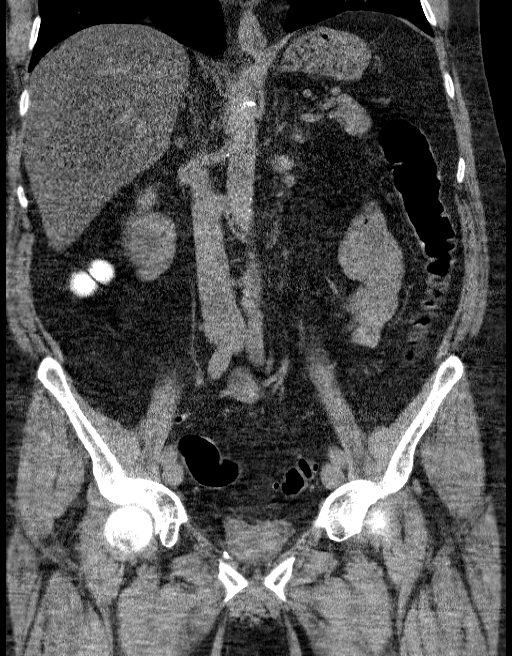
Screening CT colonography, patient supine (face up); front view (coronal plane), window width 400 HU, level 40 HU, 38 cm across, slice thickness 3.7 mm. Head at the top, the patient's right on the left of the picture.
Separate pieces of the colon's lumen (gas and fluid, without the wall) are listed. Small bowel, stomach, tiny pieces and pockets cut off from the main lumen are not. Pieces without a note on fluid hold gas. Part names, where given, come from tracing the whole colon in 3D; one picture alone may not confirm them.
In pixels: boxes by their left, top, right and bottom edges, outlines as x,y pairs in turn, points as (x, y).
4 separate pieces of colon lumen.
| Part | Side | Place | Width | Content |
| --- | --- | --- | --- | --- |
| colonic loop | on the patient's right | outline (98,260,107,262,110,265,112,270,111,275,104,283,96,280,93,288,89,293,78,293,72,286,74,276,81,272,88,274,90,272,89,270,91,268,91,264) | 1.5 cm | filled with fluid, contrast-tagged, about 380 HU |
| colonic loop | on the patient's right | outline (190,437,201,439,214,447,217,473,219,475,226,464,233,469,234,473,229,481,218,485,212,482,206,484,194,475,187,460,188,455,183,447,185,444,184,439) | 2.1 cm | gas |
| colonic loop | on the patient's left | (l=287, t=470, r=302, b=491) | 1.0 cm | gas |
| colonic loop | on the patient's left | outline (398,123,415,129,426,142,425,148,433,164,432,175,437,182,434,199,441,208,437,216,446,220,451,233,443,240,447,245,445,254,427,253,428,245,421,238,405,196,396,184,395,169,402,168,405,163,401,158,394,157,393,161,387,156,389,150,385,148,384,139) | 2.6 cm | gas |